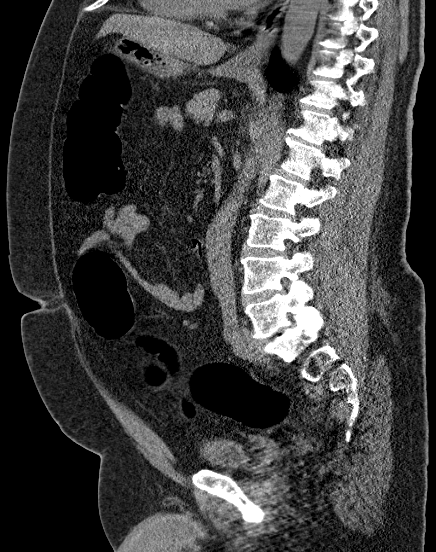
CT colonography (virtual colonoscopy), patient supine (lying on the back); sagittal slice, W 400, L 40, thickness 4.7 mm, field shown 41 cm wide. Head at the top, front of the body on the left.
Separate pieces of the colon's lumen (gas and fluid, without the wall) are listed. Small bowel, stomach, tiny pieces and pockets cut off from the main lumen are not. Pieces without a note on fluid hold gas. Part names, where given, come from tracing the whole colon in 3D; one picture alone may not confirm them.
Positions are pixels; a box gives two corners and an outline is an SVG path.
The plane lies 2 cm left of the midline. The open lumen of the colon shows in 3 places.
1. Transverse colon near the splenic flexure: x1=64 y1=58 x2=127 y2=199; 4.6 cm wide.
2. Sigmoid colon: x1=74 y1=254 x2=131 y2=336; 4.6 cm wide.
3. Rectum near the sigmoid colon: outline M221 364L239 369L250 381L279 397L283 409L280 414L266 424L255 425L206 403L197 391L198 377L206 368Z; 4.2 cm wide.